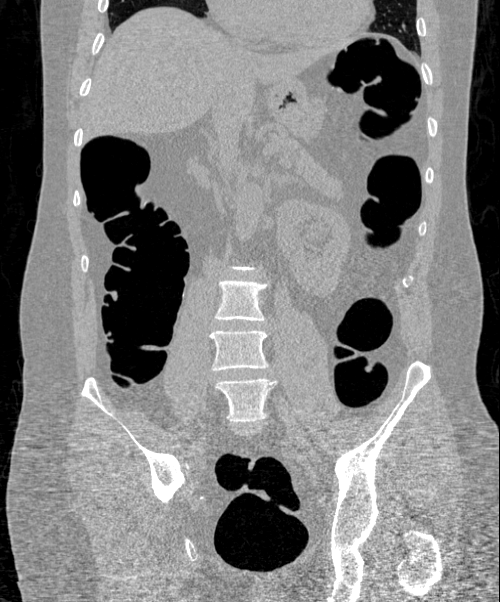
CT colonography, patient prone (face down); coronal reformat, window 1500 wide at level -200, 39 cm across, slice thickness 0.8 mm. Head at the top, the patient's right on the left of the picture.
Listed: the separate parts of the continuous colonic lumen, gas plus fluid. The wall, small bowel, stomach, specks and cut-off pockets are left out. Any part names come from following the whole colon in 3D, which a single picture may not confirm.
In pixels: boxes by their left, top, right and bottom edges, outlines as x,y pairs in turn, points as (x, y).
Colon lumen: 8 pieces.
| Part | Side | Place | Width | Content |
| --- | --- | --- | --- | --- |
| right colic (hepatic) flexure running into the ascending colon | on the patient's right | outline (104,136,129,140,147,153,148,173,133,187,138,207,150,203,153,211,162,209,167,218,158,225,174,222,179,232,172,237,181,237,188,253,170,340,138,346,164,351,162,368,139,383,111,370,107,343,114,339,102,317,102,307,109,306,105,296,118,299,115,289,105,287,109,269,131,270,113,260,114,250,137,250,126,242,132,232,114,243,105,223,130,211,98,220,88,210,81,178,82,149) | 4.9 cm | gas only |
| cecum-ascending junction | on the patient's right | (l=113, t=376, r=128, b=385) | 0.5 cm | gas only |
| rectum | near the midline | (l=214, t=454, r=307, b=570) | 5.5 cm | filled with gas |
| left colic (splenic) flexure running into the transverse colon | on the patient's left | outline (366,39,374,40,374,45,379,45,381,39,388,42,395,55,414,69,420,83,420,93,413,99,416,104,408,112,409,118,388,134,376,137,362,131,360,122,368,111,388,116,364,99,365,88,380,83,382,77,378,74,367,82,360,79,361,84,351,92,328,79,338,54) | 3.0 cm | filled with gas |
| descending colon near the sigmoid colon | on the patient's left | (l=335, t=347, r=353, b=357) | 0.8 cm | gas-filled, no fluid |
| sigmoid-descending junction | on the patient's left | (l=335, t=357, r=387, b=406) | 2.9 cm | filled with gas |
| descending colon | on the patient's left | (l=337, t=298, r=391, b=350) | 3.7 cm | filled with gas |
| descending colon | on the patient's left | (l=361, t=156, r=420, b=246) | 3.8 cm | no fluid |